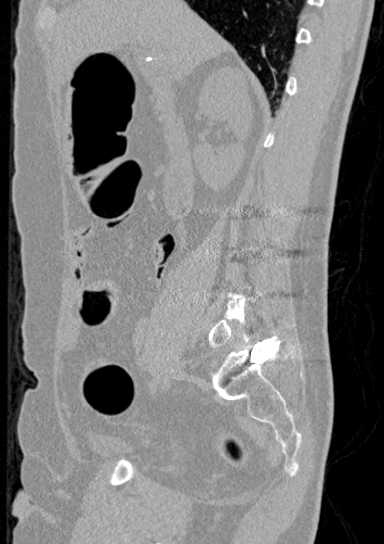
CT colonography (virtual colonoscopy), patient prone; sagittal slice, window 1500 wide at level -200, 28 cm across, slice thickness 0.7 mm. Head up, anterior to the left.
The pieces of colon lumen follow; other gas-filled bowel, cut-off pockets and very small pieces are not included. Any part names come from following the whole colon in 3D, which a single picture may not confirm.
Boxes give (left top right bottom), outlines (x y x y ...) and points (x y), in pixels.
The plane lies 4 cm right of the midline. 5 separate pieces of colon lumen.
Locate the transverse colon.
(71 53 134 173), 4.3 cm wide, filled with gas; outline (127 161 135 162 140 170 130 205 116 216 104 217 96 214 90 203 93 195 102 182 116 168), 2.6 cm wide, filled with gas.
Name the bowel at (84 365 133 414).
Sigmoid colon, 3.4 cm wide, no fluid.
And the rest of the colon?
Sigmoid colon, (80 291 109 324), 1.9 cm wide, gas only.
Rectosigmoid region, (228 443 237 457), 0.6 cm wide, gas-filled, no fluid.